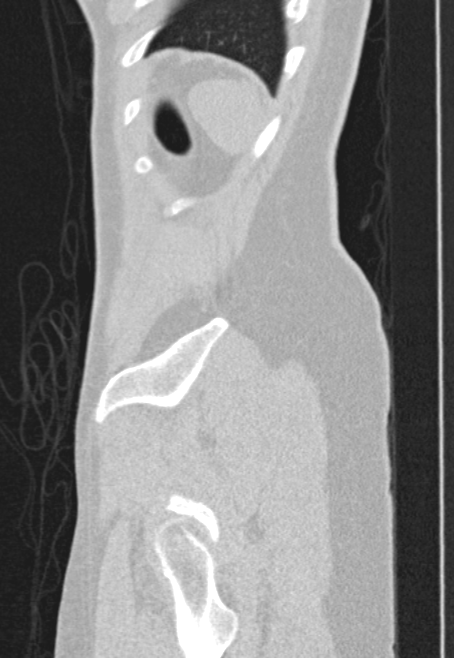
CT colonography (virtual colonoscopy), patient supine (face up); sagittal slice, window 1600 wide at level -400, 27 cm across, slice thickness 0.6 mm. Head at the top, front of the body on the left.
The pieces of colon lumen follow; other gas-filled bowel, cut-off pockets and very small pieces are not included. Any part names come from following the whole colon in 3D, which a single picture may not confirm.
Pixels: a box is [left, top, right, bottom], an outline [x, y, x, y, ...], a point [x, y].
The plane lies 10 cm left of the midline. Colon lumen: one piece.
1. Loop of colon: [156, 105, 189, 152]; 1.6 cm wide; filled with gas.